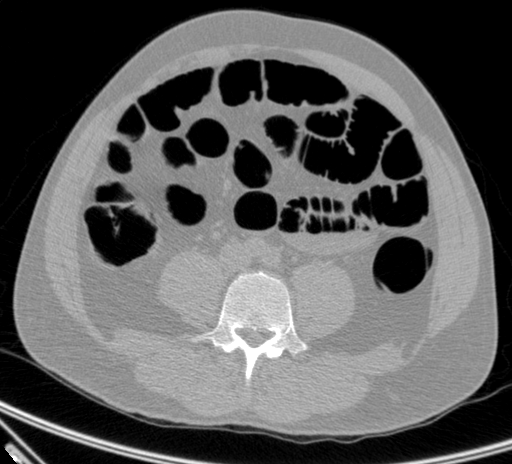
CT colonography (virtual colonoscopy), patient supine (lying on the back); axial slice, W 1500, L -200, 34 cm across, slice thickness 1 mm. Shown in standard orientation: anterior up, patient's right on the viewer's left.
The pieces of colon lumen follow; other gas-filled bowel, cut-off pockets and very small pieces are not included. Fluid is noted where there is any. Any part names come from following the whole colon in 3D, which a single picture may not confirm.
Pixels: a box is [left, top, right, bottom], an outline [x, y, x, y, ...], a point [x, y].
Height: about 1 cm above the iliac crests. 3 separate pieces of colon lumen.
1. Ascending colon, on the patient's right: outline [112, 206, 117, 212, 128, 209, 135, 216, 142, 217, 154, 229, 153, 241, 144, 253, 117, 265, 107, 260, 95, 246, 85, 219, 87, 210, 96, 208, 116, 220, 118, 216]; 2.9 cm wide.
2. Ascending colon, on the patient's right: [97, 184, 122, 201]; 0.9 cm wide.
3. Descending colon near the sigmoid colon, on the patient's left: [374, 237, 425, 292]; 3.3 cm wide.